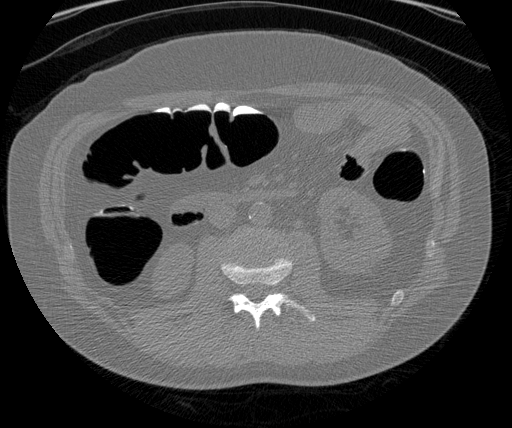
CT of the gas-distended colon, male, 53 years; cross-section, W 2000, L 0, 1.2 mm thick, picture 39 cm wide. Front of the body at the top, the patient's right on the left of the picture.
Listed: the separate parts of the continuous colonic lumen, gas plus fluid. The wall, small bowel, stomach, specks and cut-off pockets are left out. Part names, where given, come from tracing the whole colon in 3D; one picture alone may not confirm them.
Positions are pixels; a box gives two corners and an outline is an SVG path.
Position: prone (face down), as the fluid layers on the anterior side.
The slice lies about 8 cm above the top of the iliac crests. 3 separate pieces of colon lumen.
1. Colon, on the patient's right: outline M218 102H225L232 109L247 106L262 111L275 126V145L248 164H235L218 133L213 112L207 132L224 159L219 166L207 165L205 143L199 150L200 163L189 170L183 166L180 172H160L151 166L142 167L134 159L131 164L138 171L133 175L124 173L121 178L130 181L122 186L85 175L83 164L88 161L87 155L92 154L90 147L126 120L163 107L204 104L212 108Z; 4.8 cm wide; about 5% fluid, contrast-tagged, about 1010 HU, fluid at x1=153 y1=102 x2=262 y2=116.
2. Colon, on the patient's right: x1=86 y1=217 x2=161 y2=284; 4.5 cm wide; gas-filled, no fluid.
3. Colon, on the patient's left: x1=373 y1=149 x2=422 y2=200; 3.4 cm wide; gas-filled, no fluid.